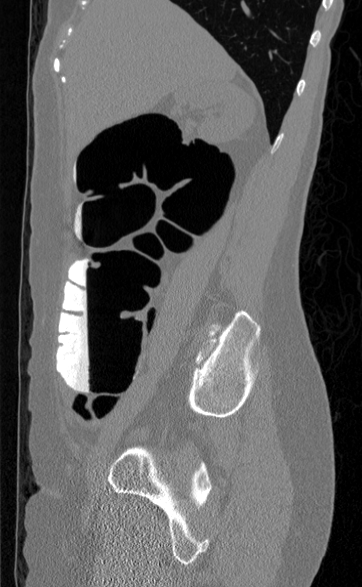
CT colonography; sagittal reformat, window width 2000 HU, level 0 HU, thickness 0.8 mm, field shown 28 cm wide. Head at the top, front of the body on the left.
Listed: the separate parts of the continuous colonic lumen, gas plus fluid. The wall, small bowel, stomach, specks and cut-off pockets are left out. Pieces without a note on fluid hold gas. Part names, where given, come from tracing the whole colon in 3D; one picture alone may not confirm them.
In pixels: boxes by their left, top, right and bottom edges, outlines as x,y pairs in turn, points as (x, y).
The fluid lies against the front wall of the bowel, so the patient is prone (face down).
The plane lies 7 cm right of the midline. Colon lumen: 4 pieces.
| Part | Place | Width | Content |
| --- | --- | --- | --- |
| cecum near the ascending colon | (l=56, t=251, r=160, b=392) | 6.0 cm | about 30% fluid, tagged (1100 HU), up to 28 mm deep, fluid at (l=56, t=265, r=91, b=391) |
| stretch from the transverse colon to the ascending colon | (l=74, t=114, r=234, b=246) | 4.0 cm | under 5% fluid, contrast-tagged, about 610 HU, up to 8 mm deep, fluid at (l=74, t=203, r=83, b=239) |
| ascending colon | outline (148,233,152,234,157,239,162,248,163,252,161,256,158,258,154,258,138,249,134,245,134,238) | 1.5 cm | gas |
| ascending colon | outline (159,220,167,222,190,237,191,244,182,251,177,252,169,249,157,233,156,227) | 1.6 cm | gas |